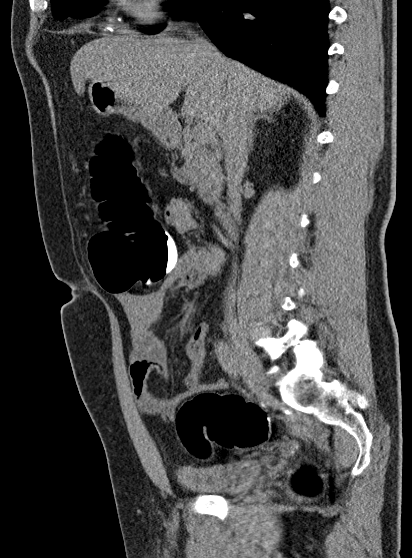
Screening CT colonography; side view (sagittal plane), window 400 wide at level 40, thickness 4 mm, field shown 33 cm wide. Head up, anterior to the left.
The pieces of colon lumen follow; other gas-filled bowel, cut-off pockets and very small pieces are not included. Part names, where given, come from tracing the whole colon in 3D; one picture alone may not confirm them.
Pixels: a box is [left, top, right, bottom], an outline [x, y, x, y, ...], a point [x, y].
The fluid lies against the posterior wall of the bowel, so the patient is supine (lying on the back).
The plane lies 3 cm right of the midline. Colon lumen: 3 pieces.
Colon at outline [112, 139, 129, 153, 150, 219, 167, 233, 176, 253, 173, 267, 160, 278, 154, 279, 151, 274, 113, 291, 96, 277, 90, 261, 90, 241, 97, 235, 112, 233, 131, 246, 138, 241, 131, 236, 142, 232, 115, 229, 112, 223, 117, 219, 107, 219, 103, 209, 103, 204, 111, 199, 97, 199, 93, 193, 92, 180, 97, 176, 92, 174, 92, 161, 105, 157, 98, 150, 111, 146]: 3.6 cm wide, 5% of it is fluid, tagged (760 HU), up to 10 mm deep, fluid at [165, 233, 176, 272]. Colon at [177, 394, 268, 455]: 3.6 cm wide, gas-filled, no fluid. Rectum at [297, 476, 316, 490]: 1.0 cm wide, gas-filled, no fluid.